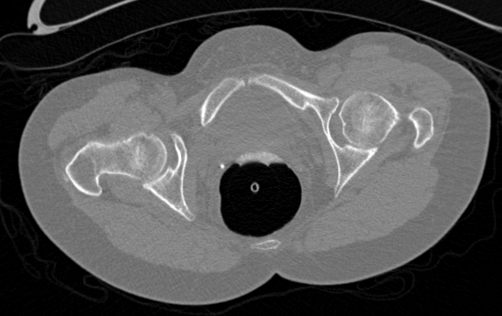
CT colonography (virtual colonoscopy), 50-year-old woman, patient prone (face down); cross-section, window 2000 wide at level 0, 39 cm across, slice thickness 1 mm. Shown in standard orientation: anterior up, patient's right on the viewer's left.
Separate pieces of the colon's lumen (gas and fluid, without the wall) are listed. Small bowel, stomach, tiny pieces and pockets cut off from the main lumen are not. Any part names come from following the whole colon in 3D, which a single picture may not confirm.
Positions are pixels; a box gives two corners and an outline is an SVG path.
Level: about 14 cm below the top of the iliac crests. One piece of colon lumen.
1. Rectum, near the midline: x1=220 y1=155 x2=300 y2=235; 5.4 cm wide; a little fluid, tagged (320 HU), up to 7 mm deep, fluid at x1=236 y1=155 x2=255 y2=163.